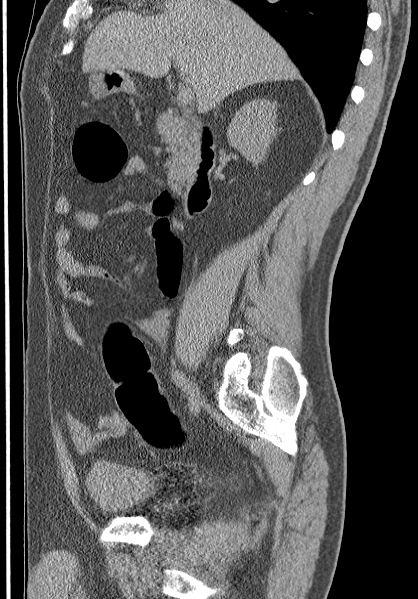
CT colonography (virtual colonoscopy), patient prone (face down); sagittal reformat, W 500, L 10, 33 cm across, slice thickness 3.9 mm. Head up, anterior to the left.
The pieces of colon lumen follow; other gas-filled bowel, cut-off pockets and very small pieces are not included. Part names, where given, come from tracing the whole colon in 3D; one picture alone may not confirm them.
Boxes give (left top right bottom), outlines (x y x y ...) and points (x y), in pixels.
The plane lies 5 cm right of the midline. The open lumen of the colon shows in 3 places.
Transverse colon at (73 123 126 179): 3.6 cm wide, filled with gas. Sigmoid colon at (104 327 148 380): 3.1 cm wide, gas only. Sigmoid colon at outline (148 374 156 385 157 395 164 399 167 412 177 426 176 436 163 444 151 442 146 438 137 425 127 417 116 394 118 388 134 377): 3.0 cm wide, gas-filled, no fluid.